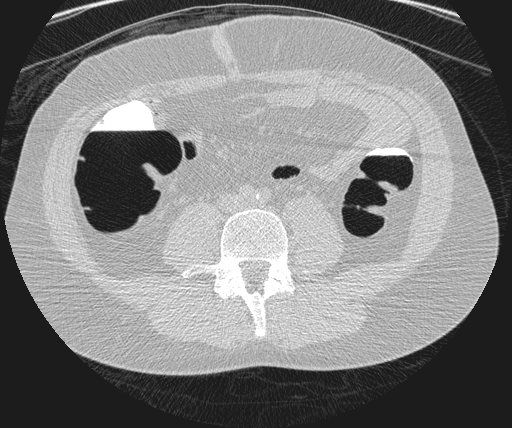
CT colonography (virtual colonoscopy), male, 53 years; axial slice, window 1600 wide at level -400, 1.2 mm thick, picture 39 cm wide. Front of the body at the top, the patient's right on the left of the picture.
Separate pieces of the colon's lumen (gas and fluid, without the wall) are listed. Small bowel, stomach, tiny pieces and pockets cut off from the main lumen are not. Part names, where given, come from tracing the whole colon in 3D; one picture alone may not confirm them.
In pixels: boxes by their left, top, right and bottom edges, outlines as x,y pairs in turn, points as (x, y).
Position: prone (face down), as the fluid layers on the anterior side.
Height: about 2 cm above the iliac crests. 3 separate pieces of colon lumen.
Loop of colon, on the patient's right, at outline (132,101,141,102,149,110,158,131,176,139,181,157,176,167,163,174,152,163,143,162,140,166,152,181,151,189,159,192,156,202,128,227,103,231,87,219,85,211,92,209,82,205,75,183,78,161,86,160,80,151,87,136,111,110): 5.1 cm wide, 15% of it is fluid, tagged (1280 HU), up to 25 mm deep, fluid at (l=92, t=101, r=157, b=132). Loop of colon, on the patient's left, at (l=342, t=206, r=383, b=236): 2.0 cm wide, gas-filled, no fluid. Loop of colon, on the patient's left, at outline (377,149,401,149,408,154,412,166,410,182,400,189,385,179,376,180,374,183,385,191,383,196,386,201,381,205,374,203,363,207,359,204,344,203,345,195,355,179,370,178,360,165,367,157,367,153): 2.6 cm wide, 10% of it is fluid, contrast-tagged, about 1490 HU, up to 6 mm deep, fluid at (l=366, t=149, r=408, b=156).